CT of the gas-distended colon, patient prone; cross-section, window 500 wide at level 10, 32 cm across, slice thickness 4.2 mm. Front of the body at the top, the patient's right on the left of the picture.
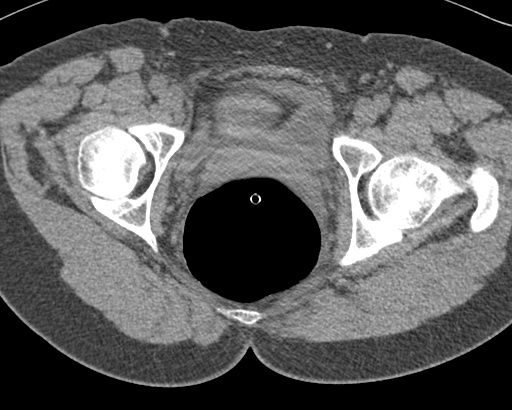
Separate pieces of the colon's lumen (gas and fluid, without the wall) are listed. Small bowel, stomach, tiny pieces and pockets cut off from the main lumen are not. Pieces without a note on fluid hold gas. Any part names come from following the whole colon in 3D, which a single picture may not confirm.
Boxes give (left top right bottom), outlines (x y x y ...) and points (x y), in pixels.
Level: about 16 cm below the iliac crests. Colon lumen: one piece.
Rectum, across the midline, at (184 181 318 300): 7.2 cm wide.